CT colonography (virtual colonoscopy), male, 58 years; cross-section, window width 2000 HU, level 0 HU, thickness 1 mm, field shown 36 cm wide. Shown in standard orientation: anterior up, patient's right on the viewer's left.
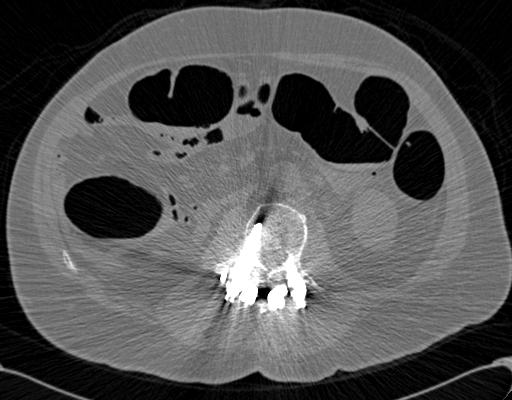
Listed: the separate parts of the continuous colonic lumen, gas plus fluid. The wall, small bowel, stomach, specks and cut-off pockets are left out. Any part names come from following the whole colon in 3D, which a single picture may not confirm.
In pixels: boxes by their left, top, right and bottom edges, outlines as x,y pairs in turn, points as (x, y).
Position: supine (face up), as the fluid layers on the posterior side.
Height: about 5 cm above the iliac crests. 6 separate pieces of colon lumen.
Cecum, on the patient's right, at (l=65, t=177, r=161, b=242): 4.2 cm wide, under 5% fluid, untagged (30 HU), up to 4 mm deep, fluid at (l=112, t=237, r=139, b=242). Transverse colon, on the patient's right, at (l=129, t=66, r=232, b=130): 4.1 cm wide, a little fluid, up to 6 mm deep, fluid at (l=162, t=123, r=185, b=130). Transverse colon, near the midline, at (l=259, t=84, r=269, b=102): 0.7 cm wide, gas only. Transverse colon, on the patient's left, at outline (292,74,319,82,334,104,334,113,339,108,349,114,361,134,370,131,392,150,382,169,354,173,331,167,299,131,276,120,272,105,279,82): 3.9 cm wide, about 10% fluid, near 100 HU, up to 10 mm deep, fluid at (l=329, t=160, r=385, b=173). Transverse colon, on the patient's left, at (l=355, t=77, r=408, b=146): 3.3 cm wide, gas-filled, no fluid. Descending colon, on the patient's left, at (l=394, t=131, r=443, b=199): 3.5 cm wide, gas only.
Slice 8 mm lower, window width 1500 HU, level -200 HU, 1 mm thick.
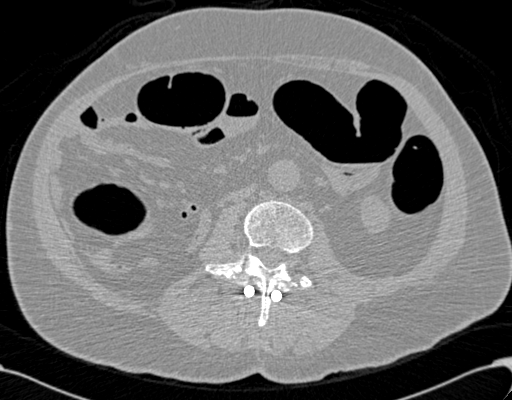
Colon lumen: 4 pieces.
Cecum, on the patient's right, at (l=74, t=184, r=144, b=233): 3.3 cm wide, gas-filled, no fluid. Transverse colon, on the patient's right, at (l=138, t=73, r=224, b=129): 3.7 cm wide, filled with gas. Transverse colon, on the patient's left, at outline (373,80,393,88,406,108,393,152,361,174,347,173,329,161,286,124,274,107,274,96,281,86,291,81,307,81,329,93,351,115,354,135,359,138,362,118,357,96): 3.6 cm wide, fluid fills about 5%, untagged (10 HU), up to 9 mm deep, fluid at (l=333, t=162, r=377, b=174). Descending colon, on the patient's left, at (l=392, t=136, r=442, b=213): 3.4 cm wide, no fluid.
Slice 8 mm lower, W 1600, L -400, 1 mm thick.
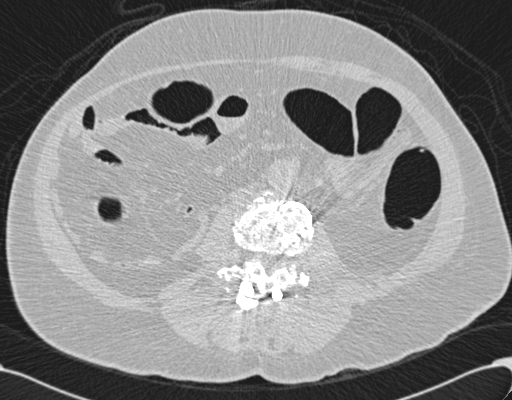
Colon lumen: 4 pieces.
Cecum, on the patient's right, at (l=99, t=199, r=120, b=218): 1.3 cm wide, gas only. Transverse colon, on the patient's right, at (l=153, t=81, r=211, b=122): 2.8 cm wide, no fluid. Transverse colon, on the patient's left, at outline (372,88,393,97,400,113,376,156,365,162,342,159,341,154,313,140,291,119,284,104,290,92,303,89,322,92,336,100,350,113,355,153,359,142,356,106): 3.2 cm wide, a trace of fluid. Descending colon, on the patient's left, at (l=384, t=148, r=439, b=228): 3.7 cm wide, gas-filled, no fluid.